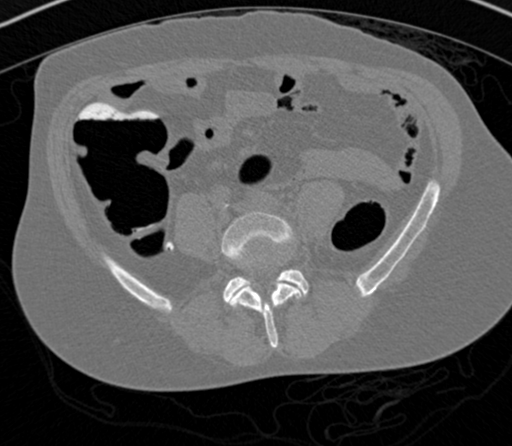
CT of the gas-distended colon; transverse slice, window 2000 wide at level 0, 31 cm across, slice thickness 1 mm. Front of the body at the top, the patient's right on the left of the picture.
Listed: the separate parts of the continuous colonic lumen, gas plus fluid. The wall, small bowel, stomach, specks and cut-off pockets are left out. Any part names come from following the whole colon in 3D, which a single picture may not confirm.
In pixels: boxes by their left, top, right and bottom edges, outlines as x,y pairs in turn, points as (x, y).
Position: prone (lying on the front), as the fluid layers on the front side.
The slice lies about 1 cm below the iliac crests. The open lumen of the colon shows in 4 places.
1. Cecum near the ascending colon, on the patient's right: (l=74, t=102, r=167, b=234); 3.4 cm wide; 10% of it is fluid, tagged bright, near 700 HU, up to 12 mm deep, fluid at (l=77, t=102, r=158, b=121).
2. Cecum-ascending junction, on the patient's right: outline (159,231,163,233,163,236,160,249,156,253,145,255,139,253,132,247,131,243,134,240,140,240,146,236); 1.2 cm wide; no fluid.
3. Sigmoid colon, near the midline: (l=240, t=156, r=269, b=182); 1.4 cm wide; no fluid.
4. Junction of the sigmoid and descending colon, on the patient's left: (l=332, t=203, r=384, b=249); 2.3 cm wide; no fluid.